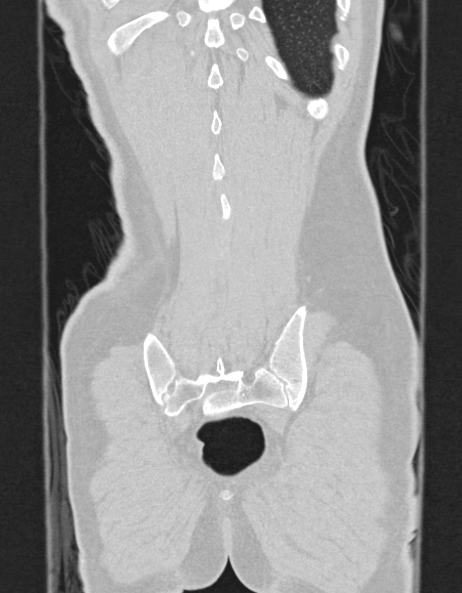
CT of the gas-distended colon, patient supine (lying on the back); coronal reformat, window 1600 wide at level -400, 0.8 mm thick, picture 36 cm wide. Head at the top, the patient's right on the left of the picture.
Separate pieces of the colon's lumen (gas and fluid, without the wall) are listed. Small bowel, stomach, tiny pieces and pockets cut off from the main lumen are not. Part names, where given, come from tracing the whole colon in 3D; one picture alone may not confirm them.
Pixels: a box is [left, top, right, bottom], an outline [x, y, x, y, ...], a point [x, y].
One piece of colon lumen.
Rectum, near the midline, at [198, 418, 263, 473]: 4.0 cm wide, gas only.